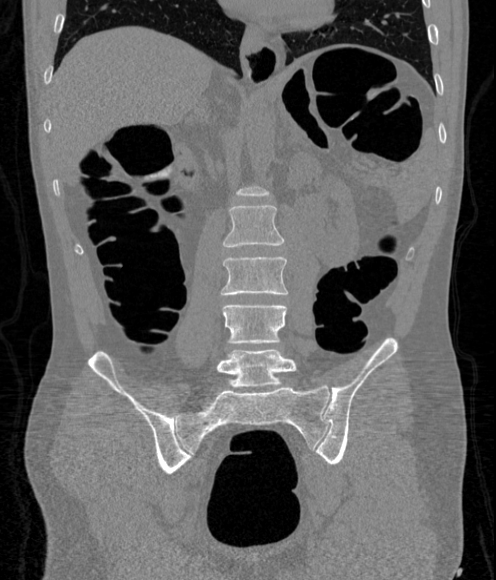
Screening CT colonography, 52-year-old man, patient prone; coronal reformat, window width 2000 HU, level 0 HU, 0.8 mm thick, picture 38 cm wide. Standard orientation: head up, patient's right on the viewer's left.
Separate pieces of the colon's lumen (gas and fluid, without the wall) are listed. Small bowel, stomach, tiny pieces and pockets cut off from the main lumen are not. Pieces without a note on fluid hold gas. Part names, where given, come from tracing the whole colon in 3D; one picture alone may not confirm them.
In pixels: boxes by their left, top, right and bottom edges, outlines as x,y pairs in turn, points as (x, y).
8 separate pieces of colon lumen.
Right colic (hepatic) flexure running into the ascending colon, on the patient's right, at outline (92,151,94,151,100,159,104,159,110,165,107,174,104,174,98,179,108,183,119,182,125,184,130,189,128,192,108,195,107,197,104,195,100,198,92,197,89,190,82,182,84,179,89,179,91,177,88,173,83,172,81,168,81,163): 1.5 cm wide. Ascending colon, on the patient's right, at outline (130,196,144,204,128,210,129,214,154,210,157,219,148,230,155,233,165,227,172,232,184,276,182,307,157,309,177,313,176,322,169,330,148,330,166,335,157,343,130,338,113,315,110,304,119,307,121,303,108,295,105,282,114,279,104,273,104,268,121,268,123,264,102,264,97,248,116,241,117,237,111,234,95,244,89,232,89,227,97,222,89,218,88,212,95,202): 4.7 cm wide. Right colic (hepatic) flexure, on the patient's right, at (l=105, t=125, r=173, b=174): 3.7 cm wide, gas-filled; some tagged residue lies along the wall. Transverse colon running into the right colic (hepatic) flexure, on the patient's right, at (l=144, t=181, r=168, b=193): 1.0 cm wide. Rectum near the sigmoid colon, near the midline, at (l=208, t=431, r=299, b=546): 6.2 cm wide. Descending colon running into the splenic flexure, on the patient's left, at outline (342,48,366,51,394,66,392,80,372,85,364,94,367,103,384,91,398,91,398,99,381,112,383,115,403,104,410,106,409,97,417,102,420,137,417,147,404,159,392,160,352,145,358,133,347,138,342,129,360,114,360,109,337,126,329,125,320,115,317,97,335,94,316,89,314,64,327,51): 3.8 cm wide. Descending colon, on the patient's left, at outline (376,256,389,257,395,262,396,274,392,280,364,303,348,290,342,291,348,301,360,308,351,321,359,320,366,328,360,340,362,346,350,352,323,348,316,338,316,329,324,325,316,323,313,311,320,279,331,269,342,267,346,272,352,262,359,270,358,261): 2.7 cm wide. Descending colon, on the patient's left, at (l=380, t=239, r=393, b=251): 0.9 cm wide.